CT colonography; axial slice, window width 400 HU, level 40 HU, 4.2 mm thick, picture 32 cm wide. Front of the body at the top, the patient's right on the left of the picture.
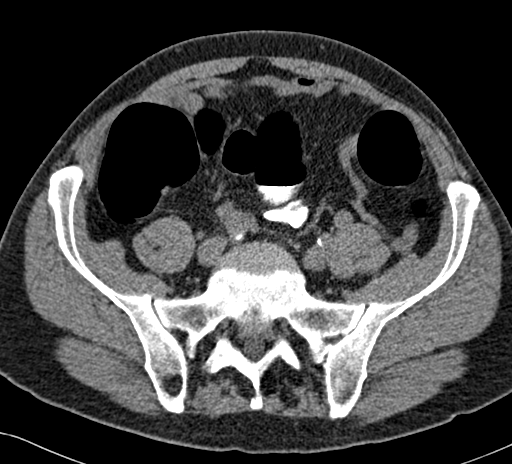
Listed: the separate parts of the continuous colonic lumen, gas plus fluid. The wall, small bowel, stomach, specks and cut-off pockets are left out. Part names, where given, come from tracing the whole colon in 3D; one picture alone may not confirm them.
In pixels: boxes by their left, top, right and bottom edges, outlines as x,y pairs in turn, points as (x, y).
The fluid lies against the back wall of the bowel, so the patient is supine.
Level: about 6 cm below the top of the iliac crests. 4 separate pieces of colon lumen.
1. Colon, on the patient's right: (l=100, t=104, r=197, b=215); 4.8 cm wide; gas-filled, no fluid.
2. Colon, on the patient's right: (l=197, t=115, r=219, b=147); 1.3 cm wide; no fluid.
3. Colon, near the midline: (l=260, t=120, r=301, b=194); 2.3 cm wide; about 10% fluid, contrast-tagged, about 780 HU, up to 7 mm deep, fluid at (l=261, t=183, r=297, b=194).
4. Colon, on the patient's left: (l=359, t=112, r=420, b=183); 3.2 cm wide; gas-filled, no fluid.